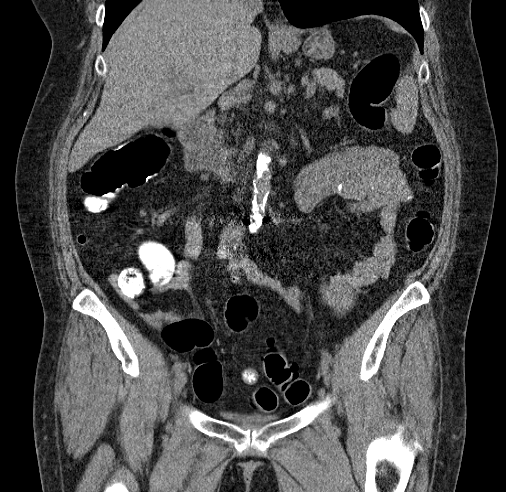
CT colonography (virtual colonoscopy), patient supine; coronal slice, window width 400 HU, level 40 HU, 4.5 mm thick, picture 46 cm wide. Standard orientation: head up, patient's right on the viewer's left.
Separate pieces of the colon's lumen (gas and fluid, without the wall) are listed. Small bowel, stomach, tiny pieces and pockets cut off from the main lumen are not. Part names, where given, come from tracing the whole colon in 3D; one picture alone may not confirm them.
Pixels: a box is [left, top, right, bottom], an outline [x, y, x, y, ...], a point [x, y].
Colon lumen: 9 pieces.
Right colic (hepatic) flexure, on the patient's right, at outline [152, 138, 161, 142, 165, 148, 158, 168, 147, 174, 140, 183, 131, 185, 124, 181, 116, 185, 106, 192, 114, 194, 113, 196, 101, 199, 105, 201, 104, 206, 91, 210, 86, 204, 88, 197, 101, 195, 85, 190, 82, 181, 84, 175, 92, 175, 94, 165, 106, 154, 132, 146, 140, 140, 153, 145]: 3.3 cm wide, about 10% fluid, contrast-tagged, about 800 HU, fluid at [86, 193, 114, 210]. Cecum, on the patient's right, at [117, 279, 144, 296]: 1.1 cm wide, fluid-filled, almost no gas, contrast-tagged, about 410 HU. Sigmoid colon, near the midline, at outline [237, 297, 248, 298, 253, 302, 255, 309, 254, 313, 245, 313, 240, 319, 241, 322, 244, 324, 243, 326, 241, 324, 240, 326, 235, 327, 232, 326, 230, 323, 226, 316, 226, 313, 228, 311, 229, 301]: 1.8 cm wide, gas only. Sigmoid colon, near the midline, at outline [271, 356, 279, 356, 279, 358, 283, 362, 281, 367, 282, 372, 288, 370, 289, 371, 289, 375, 282, 381, 277, 382, 276, 380, 274, 380, 274, 376, 269, 375, 267, 372, 265, 359]: 1.4 cm wide, gas-filled, no fluid. Sigmoid colon, on the patient's left, at [287, 382, 307, 403]: 1.4 cm wide, no fluid. Descending colon near the left colic (splenic) flexure, on the patient's left, at outline [386, 56, 395, 63, 397, 72, 390, 91, 378, 102, 370, 100, 367, 104, 370, 107, 382, 109, 383, 113, 382, 123, 371, 127, 367, 126, 365, 121, 364, 124, 361, 123, 352, 113, 351, 89, 363, 69]: 3.1 cm wide, gas-filled, no fluid. Descending colon, on the patient's left, at [408, 221, 432, 244]: 1.9 cm wide, gas only. Descending colon, on the patient's left, at [413, 147, 438, 164]: 1.5 cm wide, gas-filled, no fluid. Descending colon, on the patient's left, at [421, 171, 435, 177]: 0.7 cm wide, gas only.